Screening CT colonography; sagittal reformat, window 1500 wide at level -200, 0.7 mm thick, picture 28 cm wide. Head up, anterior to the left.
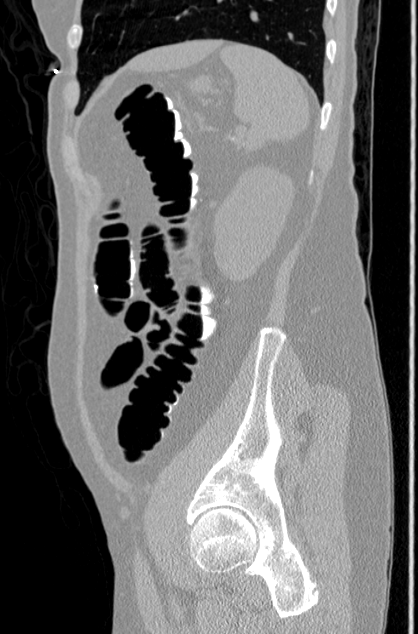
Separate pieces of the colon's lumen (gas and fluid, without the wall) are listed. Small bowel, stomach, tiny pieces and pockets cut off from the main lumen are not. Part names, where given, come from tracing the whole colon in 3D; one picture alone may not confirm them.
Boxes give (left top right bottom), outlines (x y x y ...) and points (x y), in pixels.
Position: supine, as the fluid layers on the back side.
The plane lies 7 cm left of the midline. Colon lumen: 6 pieces.
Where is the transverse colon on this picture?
(95 240 134 313), 2.4 cm wide, about 5% fluid, contrast-tagged, about 800 HU, up to 4 mm deep, fluid at (129 259 134 279); (100 223 127 237), 0.8 cm wide, gas-filled, no fluid.
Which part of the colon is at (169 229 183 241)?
Descending colon, 0.5 cm wide, gas only.
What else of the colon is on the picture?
Descending colon running into the splenic flexure, outline (143 85 151 87 145 98 161 93 170 99 178 114 181 138 189 145 190 152 181 158 191 162 187 172 197 176 197 191 193 208 183 214 161 214 161 207 175 201 160 200 154 193 157 183 147 169 146 156 136 153 127 138 130 131 124 131 124 121 130 113 116 118 116 110 124 99), 3.3 cm wide, 10% of it is fluid, tagged (1110 HU), fluid at (163 97 190 155) and (188 172 197 210).
Sigmoid-descending junction, outline (202 305 214 325 208 336 202 340 196 338 199 346 188 349 194 363 181 362 190 371 189 380 177 380 181 391 172 390 175 400 162 402 167 407 162 415 168 422 158 429 158 440 130 461 127 450 120 444 118 427 124 407 133 404 129 396 139 387 135 381 139 376 150 376 148 367 162 370 155 364 159 355 174 358 166 347 169 344 183 347 184 343 176 335 187 335 178 322 186 314 201 318), 2.6 cm wide, 5% of it is fluid, contrast-tagged, about 1110 HU, up to 11 mm deep, fluid at (199 305 214 340).
Descending colon, (187 287 210 302), 0.8 cm wide, fluid fills about 40%, tagged bright, near 900 HU, up to 7 mm deep, fluid at (200 290 210 302).